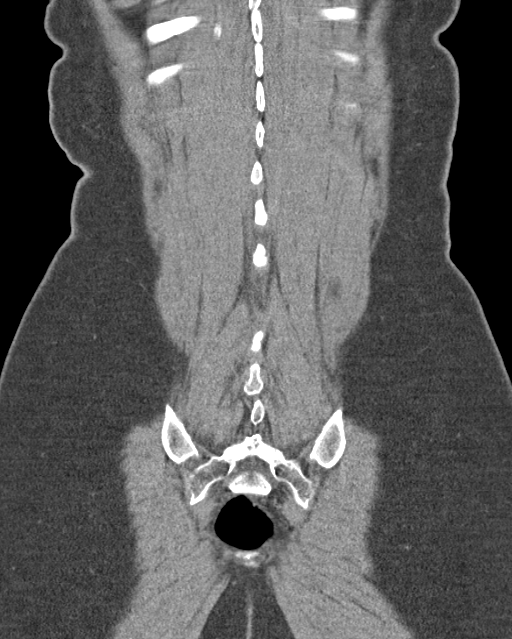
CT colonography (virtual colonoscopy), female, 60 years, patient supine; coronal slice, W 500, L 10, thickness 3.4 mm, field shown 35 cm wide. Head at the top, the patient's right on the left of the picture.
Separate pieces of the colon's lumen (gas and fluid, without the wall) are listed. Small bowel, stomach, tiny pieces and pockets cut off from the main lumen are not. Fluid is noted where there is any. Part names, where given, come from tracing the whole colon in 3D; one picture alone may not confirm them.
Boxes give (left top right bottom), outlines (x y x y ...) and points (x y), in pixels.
One piece of colon lumen.
| Part | Side | Place | Width |
| --- | --- | --- | --- |
| rectum | near the midline | (217 498 269 546) | 2.7 cm |